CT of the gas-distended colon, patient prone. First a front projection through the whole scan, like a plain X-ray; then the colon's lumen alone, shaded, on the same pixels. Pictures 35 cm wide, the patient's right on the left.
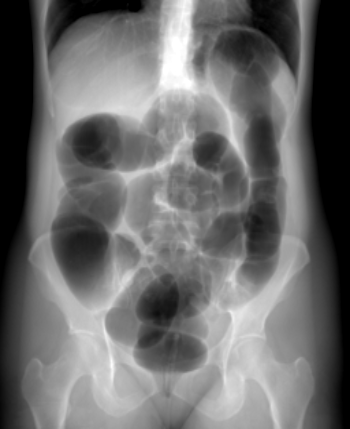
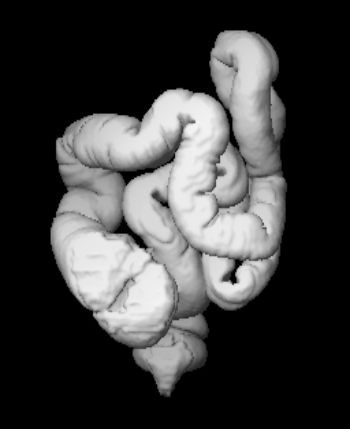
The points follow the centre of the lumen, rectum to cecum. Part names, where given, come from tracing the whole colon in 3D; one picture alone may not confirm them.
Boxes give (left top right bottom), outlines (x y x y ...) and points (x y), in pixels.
Rectum: (166 386) -> (156 354) -> (174 334) -> (170 315).
Rectosigmoid region: (170 315) -> (172 297) -> (191 282).
Sigmoid colon: (191 282) -> (169 252) -> (151 219) -> (146 188) -> (185 188) -> (222 194) -> (228 166) -> (206 146) -> (226 164) -> (232 198) -> (228 228) -> (219 262) -> (226 296) -> (244 292).
Junction of the sigmoid and descending colon: (244 292) -> (258 269) -> (263 239) -> (262 225).
Descending colon: (262 225) -> (258 193) -> (263 154) -> (266 121) -> (243 91) -> (228 66).
Splenic flexure: (228 66) -> (245 48) -> (255 79) -> (252 87).
Transverse colon: (252 87) -> (252 126) -> (263 158) -> (270 192) -> (269 222) -> (254 244) -> (215 236) -> (191 209) -> (192 170) -> (211 137) -> (192 113) -> (163 134) -> (132 150) -> (101 147).
Hepatic flexure: (101 147) -> (83 140) -> (78 154).
Ascending colon: (78 154) -> (100 185) -> (102 215) -> (79 241) -> (87 258) -> (114 258).
Upper cecum or lowest ascending colon: (114 258) -> (145 276).
Cecum: (145 276) -> (142 314).
Centerline length 192 cm. It holds 2,580 mL of gas and 70 mL of fluid. The lumen is widest in the ascending colon (5.4 cm). Above the iliac crests, the splenic flexure rises 18 cm and the hepatic flexure 8 cm. A sigmoid loop reaches 8 cm above the iliac crests.